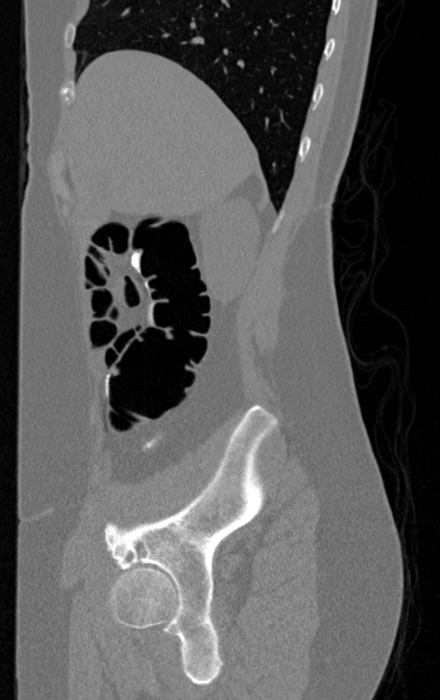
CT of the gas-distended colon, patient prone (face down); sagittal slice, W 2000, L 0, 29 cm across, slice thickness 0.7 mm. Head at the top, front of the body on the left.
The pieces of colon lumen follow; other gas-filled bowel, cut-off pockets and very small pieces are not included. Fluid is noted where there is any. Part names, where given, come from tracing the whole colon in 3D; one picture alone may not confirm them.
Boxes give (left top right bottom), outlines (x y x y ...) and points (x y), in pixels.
The plane lies 8 cm right of the midline. The open lumen of the colon shows in one place.
| Part | Place | Width | Content |
| --- | --- | --- | --- |
| right colic (hepatic) flexure running into the ascending colon | outline (146 219 157 220 149 228 174 222 187 231 195 258 189 268 198 270 205 287 198 295 207 296 209 305 200 314 209 319 206 332 187 332 204 337 206 347 198 362 190 358 183 365 193 379 177 404 157 417 126 409 136 421 119 429 110 416 116 411 106 377 120 374 117 364 148 328 174 338 173 327 158 326 150 317 152 302 169 301 154 299 156 289 145 286 157 275 144 276 131 262 134 253 144 252 133 239) | 4.4 cm | a little fluid, contrast-tagged, about 1230 HU, up to 8 mm deep, fluid at (131 253 142 272), (149 302 155 318) and (105 377 110 393) |